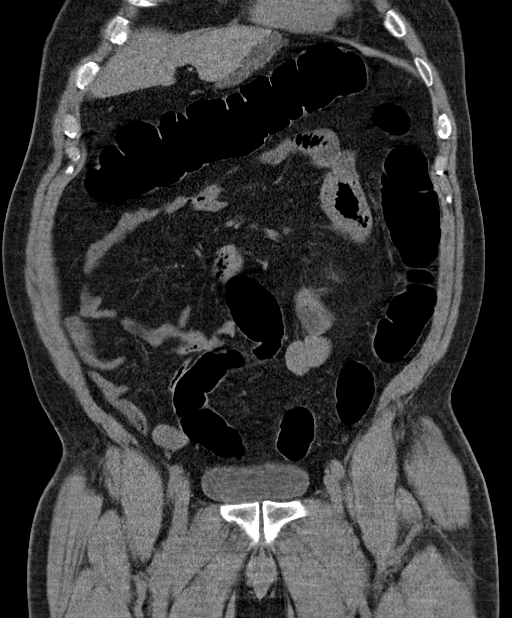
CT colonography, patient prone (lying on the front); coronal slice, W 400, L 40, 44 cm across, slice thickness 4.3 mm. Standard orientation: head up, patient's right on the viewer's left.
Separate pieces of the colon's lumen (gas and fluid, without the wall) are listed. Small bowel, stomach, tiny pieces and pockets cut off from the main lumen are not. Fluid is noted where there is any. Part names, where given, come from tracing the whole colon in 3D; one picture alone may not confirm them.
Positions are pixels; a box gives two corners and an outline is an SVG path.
The open lumen of the colon shows in 12 places.
1. Colon, across the midline: outline M312 47L358 57L362 86L309 111L300 102L298 116L267 130L245 153L203 161L191 170L185 164L176 179L117 201L92 194L88 177L104 168L103 151L111 146L127 156L119 142L124 128L140 123L163 141L167 114L176 124L178 114L189 121L188 108L197 101H222L228 112V98L238 94L247 103L241 89L260 77L274 89L271 78L288 61L299 73L298 60Z; 4.4 cm wide.
2. Colon, on the patient's right: outline M206 354L216 357L221 363L222 372L208 390L201 392L204 397L201 404L193 409L178 412L175 405L177 385Z; 2.2 cm wide.
3. Colon, on the patient's right: outline M203 410H208L221 419L226 428L234 431L238 438L235 450L229 453H219L212 447L194 440L188 435L182 423L183 419Z; 2.6 cm wide.
4. Colon, near the midline: outline M237 280H244L262 289L275 302L282 332L279 344L270 354L261 355L263 341L250 337L236 320L230 299L232 284Z; 3.6 cm wide.
5. Colon, near the midline: x1=230 y1=353 x2=240 y2=362; 0.6 cm wide.
6. Colon, on the patient's left: x1=278 y1=410 x2=312 y2=458; 2.6 cm wide.
7. Colon, on the patient's left: x1=337 y1=364 x2=372 y2=421; 3.0 cm wide.
8. Colon, on the patient's left: outline M412 286L430 290L434 297L431 313L407 350L392 360H384L375 346L379 324L383 319L390 324L395 323L388 315L390 306L400 295L411 291Z; 3.1 cm wide.
9. Colon, on the patient's left: x1=379 y1=109 x2=403 y2=128; 1.3 cm wide.
10. Colon, on the patient's left: x1=383 y1=179 x2=438 y2=265; 4.1 cm wide.
11. Colon, on the patient's left: x1=386 y1=147 x2=430 y2=188; 3.1 cm wide.
12. Colon, on the patient's left: x1=413 y1=272 x2=427 y2=279; 0.6 cm wide.